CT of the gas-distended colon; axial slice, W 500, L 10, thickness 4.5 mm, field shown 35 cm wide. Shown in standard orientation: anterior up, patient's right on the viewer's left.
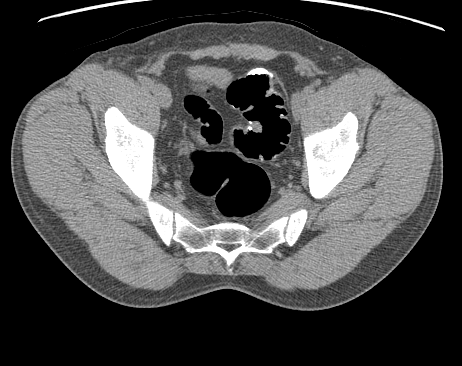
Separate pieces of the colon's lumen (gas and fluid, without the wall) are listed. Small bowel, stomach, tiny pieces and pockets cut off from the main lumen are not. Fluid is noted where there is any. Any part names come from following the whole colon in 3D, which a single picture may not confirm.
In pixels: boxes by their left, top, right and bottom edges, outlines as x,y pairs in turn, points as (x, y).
Position: prone, as the fluid layers on the front side.
The slice lies about 9 cm below the iliac crests. Colon lumen: 2 pieces.
Colonic loop, near the midline, at (l=192, t=153, r=269, b=214): 3.0 cm wide. Colonic loop, near the midline, at outline (255,69,264,69,269,73,268,77,264,76,267,87,263,91,263,98,272,98,273,95,281,99,282,103,272,106,285,112,280,112,277,117,286,121,289,126,289,131,284,134,286,142,281,139,278,141,280,146,284,146,269,157,260,152,257,157,246,155,236,140,235,132,240,132,244,137,251,135,250,132,263,133,264,126,259,119,249,119,244,115,253,111,256,106,250,102,242,108,235,106,227,98,229,88,237,81,244,80,247,73): 1.9 cm wide, about 5% fluid, tagged bright, near 1040 HU, up to 7 mm deep, fluid at (l=247, t=69, r=269, b=77).